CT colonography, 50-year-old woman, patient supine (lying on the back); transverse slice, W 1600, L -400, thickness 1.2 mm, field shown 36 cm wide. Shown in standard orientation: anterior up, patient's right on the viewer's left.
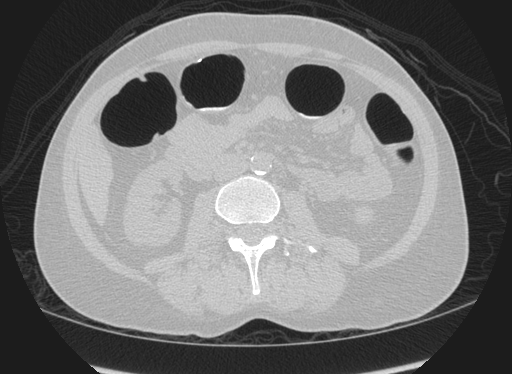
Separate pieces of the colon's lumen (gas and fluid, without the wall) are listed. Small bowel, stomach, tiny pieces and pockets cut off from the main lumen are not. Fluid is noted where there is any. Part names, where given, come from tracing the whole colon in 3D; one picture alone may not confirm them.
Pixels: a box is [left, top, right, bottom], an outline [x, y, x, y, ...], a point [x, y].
The slice lies about 4 cm above the top of the iliac crests. 5 separate pieces of colon lumen.
Ascending colon near the cecum, on the patient's right, at [101, 73, 175, 145]: 3.9 cm wide. Transverse colon near the right colic (hepatic) flexure, on the patient's right, at [181, 55, 243, 110]: 3.6 cm wide, under 5% fluid, tagged (290 HU), up to 4 mm deep, fluid at [208, 106, 225, 110]. Transverse colon, on the patient's left, at [286, 65, 343, 115]: 3.5 cm wide, gas, with bright residue at its wall. Descending colon, on the patient's left, at [367, 94, 412, 143]: 2.4 cm wide. Descending colon, on the patient's left, at [399, 148, 412, 159]: 0.7 cm wide.